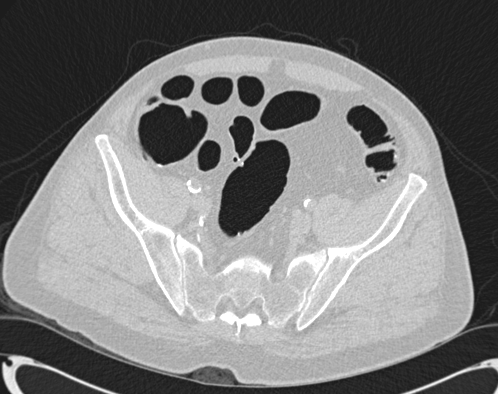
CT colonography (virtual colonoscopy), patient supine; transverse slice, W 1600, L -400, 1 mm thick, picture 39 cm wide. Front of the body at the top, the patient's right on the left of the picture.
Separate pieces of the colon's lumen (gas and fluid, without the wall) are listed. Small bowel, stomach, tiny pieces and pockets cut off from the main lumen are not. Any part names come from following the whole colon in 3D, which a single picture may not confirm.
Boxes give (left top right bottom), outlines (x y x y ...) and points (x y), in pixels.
Height: about 8 cm below the top of the iliac crests. Colon lumen: 5 pieces.
| Part | Side | Place | Width | Content |
| --- | --- | --- | --- | --- |
| cecum | on the patient's right | (139 103 206 164) | 4.0 cm | gas only |
| sigmoid colon | near the midline | outline (270 140 284 145 288 155 282 191 258 221 230 235 219 223 226 181 234 170 244 166 258 142) | 3.9 cm | gas only |
| sigmoid colon | near the midline | (261 91 319 129) | 2.6 cm | gas only |
| sigmoid colon | on the patient's left | outline (363 105 376 114 382 121 386 128 383 136 388 136 388 138 391 139 390 140 369 146 361 136 362 131 360 129 357 130 349 123 347 116 350 110) | 1.9 cm | no fluid |
| sigmoid colon | on the patient's left | (366 150 394 171) | 1.4 cm | gas-filled, no fluid |